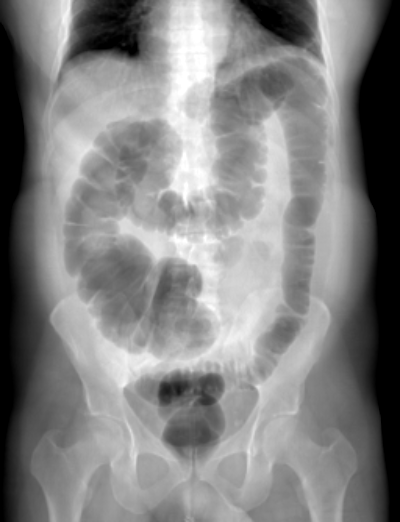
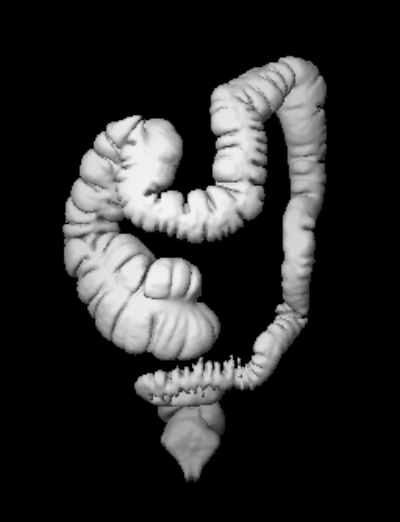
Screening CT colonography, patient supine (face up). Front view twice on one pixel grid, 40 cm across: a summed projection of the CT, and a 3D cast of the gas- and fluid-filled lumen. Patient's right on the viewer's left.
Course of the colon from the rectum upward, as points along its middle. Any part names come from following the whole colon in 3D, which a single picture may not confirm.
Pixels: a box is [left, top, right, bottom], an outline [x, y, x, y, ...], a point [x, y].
Rectum: [187, 471], [176, 437], [196, 432], [202, 415].
Rectosigmoid region: [202, 415], [172, 399], [179, 383].
Sigmoid colon: [179, 383], [213, 388], [193, 393], [157, 392], [159, 386], [196, 379], [232, 378], [264, 367], [275, 342].
Sigmoid-descending junction: [275, 342], [287, 326], [298, 300], [295, 286].
Descending colon: [295, 286], [296, 247], [299, 214], [308, 191], [305, 153], [298, 114], [296, 105].
Splenic flexure: [296, 105], [273, 81], [246, 99].
Transverse colon: [246, 99], [233, 122], [241, 158], [239, 196], [210, 220], [173, 217], [138, 201], [151, 166].
Hepatic flexure: [151, 166], [149, 136], [122, 153].
Ascending colon: [122, 153], [108, 186], [90, 220], [94, 257], [114, 276].
Upper cecum or lowest ascending colon: [114, 276], [132, 301].
Cecum: [132, 301], [168, 314].
Centerline length 148 cm. It holds 2,140 mL of gas and 60 mL of fluid. Most fluid lies in the ascending colon (30 mL). The lumen is widest in the cecum (5.7 cm). The splenic flexure is 20 cm and the hepatic flexure 15 cm above the iliac crests.